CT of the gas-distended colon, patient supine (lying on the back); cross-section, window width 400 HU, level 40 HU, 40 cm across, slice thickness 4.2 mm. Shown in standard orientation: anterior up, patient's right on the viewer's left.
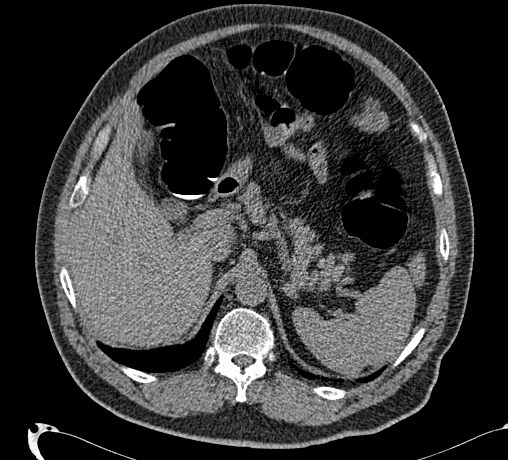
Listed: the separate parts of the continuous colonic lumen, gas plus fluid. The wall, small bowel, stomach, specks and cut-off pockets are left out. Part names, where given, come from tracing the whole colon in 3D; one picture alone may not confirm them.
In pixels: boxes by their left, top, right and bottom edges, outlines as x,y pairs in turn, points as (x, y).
Level: about 15 cm above the iliac crests. The open lumen of the colon shows in 5 places.
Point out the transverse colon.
Near the midline, (l=232, t=48, r=248, b=64), 1.2 cm wide, filled with gas; near the midline, (l=255, t=43, r=291, b=73), 2.2 cm wide, filled with gas; splenic flexure running into the transverse colon, on the patient's left, (l=288, t=47, r=352, b=112), 3.7 cm wide, filled with gas.
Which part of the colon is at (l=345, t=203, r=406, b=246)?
Descending colon, 3.0 cm wide, gas only.
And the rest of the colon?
Right colic (hepatic) flexure running into the ascending colon, on the patient's right, outline (183,57,192,58,205,68,217,102,212,109,224,117,222,164,216,175,202,176,210,184,197,198,173,194,163,174,169,159,163,156,162,143,173,141,163,131,175,128,180,119,156,124,145,113,149,92,138,99,146,86), 4.3 cm wide, a little fluid, contrast-tagged, about 740 HU, up to 5 mm deep, fluid at (l=176, t=193, r=201, b=198).